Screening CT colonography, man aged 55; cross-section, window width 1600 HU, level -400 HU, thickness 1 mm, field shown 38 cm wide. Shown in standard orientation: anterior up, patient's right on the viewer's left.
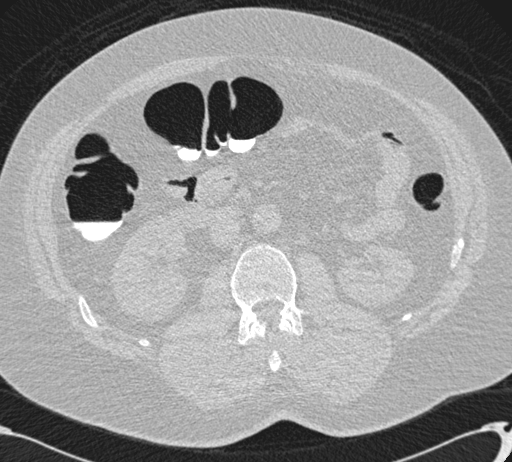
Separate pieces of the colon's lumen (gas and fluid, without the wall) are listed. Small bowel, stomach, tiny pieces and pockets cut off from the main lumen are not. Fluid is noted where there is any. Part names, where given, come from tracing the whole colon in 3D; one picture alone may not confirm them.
Pixels: a box is [left, top, right, bottom], an outline [x, y, x, y, ...], a point [x, y].
Patient supine (lying on the back): fluid settles along the back wall.
The slice lies about 9 cm above the iliac crests. 4 separate pieces of colon lumen.
1. Ascending colon, on the patient's right: outline [92, 134, 104, 140, 108, 152, 130, 167, 137, 180, 135, 187, 125, 183, 133, 199, 129, 209, 121, 210, 120, 224, 97, 240, 86, 238, 75, 226, 67, 199, 70, 189, 65, 185, 68, 177, 81, 178, 89, 172, 74, 170, 74, 167, 106, 156, 99, 153, 76, 157, 81, 139]; 4.0 cm wide; about 15% fluid, tagged (880 HU), up to 17 mm deep, fluid at [74, 218, 121, 240].
2. Transverse colon, on the patient's right: [144, 83, 203, 159]; 3.9 cm wide; about 10% fluid, tagged bright, near 1440 HU, up to 12 mm deep, fluid at [174, 144, 200, 159].
3. Transverse colon, near the midline: [205, 77, 282, 155]; 3.3 cm wide; about 10% fluid, contrast-tagged, about 1070 HU, up to 12 mm deep, fluid at [222, 136, 254, 151] and [205, 148, 217, 155].
4. Descending colon, on the patient's left: [413, 174, 442, 209]; 1.8 cm wide.